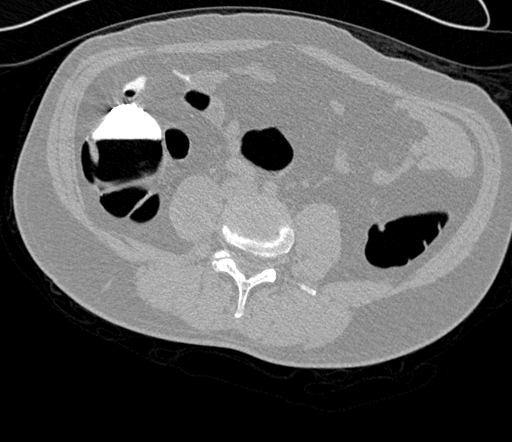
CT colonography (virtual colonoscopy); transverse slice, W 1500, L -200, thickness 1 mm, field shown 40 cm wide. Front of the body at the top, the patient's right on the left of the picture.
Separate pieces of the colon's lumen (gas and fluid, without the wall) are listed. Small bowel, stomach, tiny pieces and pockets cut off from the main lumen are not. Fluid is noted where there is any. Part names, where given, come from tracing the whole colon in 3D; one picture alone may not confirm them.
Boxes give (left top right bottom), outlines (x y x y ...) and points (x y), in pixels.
The fluid lies against the anterior wall of the bowel, so the patient is prone (face down).
Level: about 1 cm above the top of the iliac crests. The open lumen of the colon shows in 5 places.
1. Cecum near the ascending colon, on the patient's right: (82 104 161 181); 5.0 cm wide; 40% of it is fluid, tagged (840 HU), up to 30 mm deep, fluid at (94 104 160 142).
2. Ascending colon, on the patient's right: outline (129 188 137 188 146 192 123 216 114 215 108 211 100 201 100 197 103 195 105 196 113 192 119 192 123 189); 1.8 cm wide.
3. Ascending colon, on the patient's right: outline (153 195 156 195 158 198 158 206 155 213 150 218 143 221 138 221 131 218 131 215); 1.2 cm wide.
4. Sigmoid colon, near the midline: (242 128 292 169); 3.0 cm wide.
5. Descending colon, on the patient's left: outline (437 213 446 215 443 225 441 226 438 220 436 235 428 243 423 239 422 251 412 258 408 257 404 264 382 267 368 260 365 250 369 230 373 225 383 232 387 223 400 218); 3.0 cm wide.